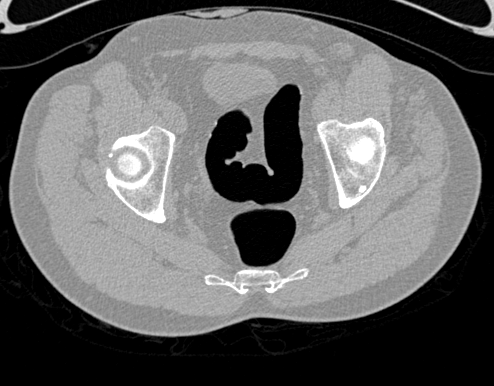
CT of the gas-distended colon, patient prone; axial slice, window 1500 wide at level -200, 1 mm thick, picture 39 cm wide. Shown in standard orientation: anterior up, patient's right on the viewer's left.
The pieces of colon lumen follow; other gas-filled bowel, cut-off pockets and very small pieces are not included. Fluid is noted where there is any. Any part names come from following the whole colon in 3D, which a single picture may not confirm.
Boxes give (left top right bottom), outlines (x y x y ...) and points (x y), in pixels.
Level: about 12 cm below the top of the iliac crests. The open lumen of the colon shows in 2 places.
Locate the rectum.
Near the midline, (231 210 295 265), 4.2 cm wide.
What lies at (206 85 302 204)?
Sigmoid colon, 2.9 cm wide.
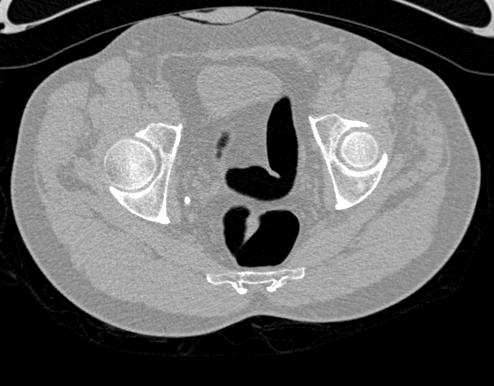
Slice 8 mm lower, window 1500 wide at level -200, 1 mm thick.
The open lumen of the colon shows in 2 places.
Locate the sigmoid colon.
Near the midline, outline (284 98 289 103 297 145 295 173 289 190 280 197 268 199 236 190 226 178 231 169 255 166 276 179 281 177 270 166 267 130 273 107), 2.3 cm wide.
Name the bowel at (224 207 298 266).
Rectum, 3.0 cm wide.
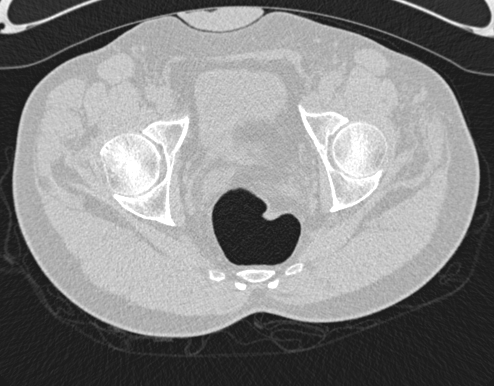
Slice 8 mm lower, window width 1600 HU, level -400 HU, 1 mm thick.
One piece of colon lumen.
1. Rectum, near the midline: (213 189 299 264); 4.0 cm wide.